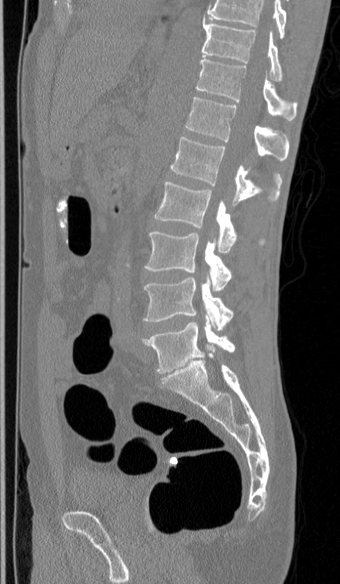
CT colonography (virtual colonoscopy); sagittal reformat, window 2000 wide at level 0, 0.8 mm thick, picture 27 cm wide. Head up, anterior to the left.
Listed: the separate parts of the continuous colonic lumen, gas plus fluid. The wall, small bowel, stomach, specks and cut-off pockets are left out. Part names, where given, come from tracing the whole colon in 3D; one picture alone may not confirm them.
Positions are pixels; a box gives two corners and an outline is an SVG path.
Patient prone: fluid settles along the front wall.
The plane lies 1 cm left of the midline. 7 separate pieces of colon lumen.
1. Transverse colon: x1=58 y1=196 x2=90 y2=254; 2.4 cm wide; 20% of it is fluid, tagged bright, near 490 HU, up to 9 mm deep, fluid at x1=58 y1=199 x2=68 y2=239.
2. Sigmoid colon: x1=64 y1=384 x2=114 y2=440; 3.3 cm wide; no fluid.
3. Sigmoid colon: x1=73 y1=315 x2=112 y2=373; 2.9 cm wide; filled with gas.
4. Sigmoid colon: x1=89 y1=445 x2=113 y2=461; 1.2 cm wide; gas only.
5. Sigmoid colon: x1=118 y1=439 x2=156 y2=474; 2.4 cm wide; gas only.
6. Rectum near the sigmoid colon: outline M140 403L182 414L185 416L183 421L187 423L196 420L223 444L219 447L170 452L163 442L173 427L169 426L160 434L137 423L134 420L133 408Z; 2.2 cm wide; gas-filled, no fluid.
7. Rectum: x1=150 y1=451 x2=241 y2=533; 5.5 cm wide; gas-filled; some tagged residue lies along the wall.